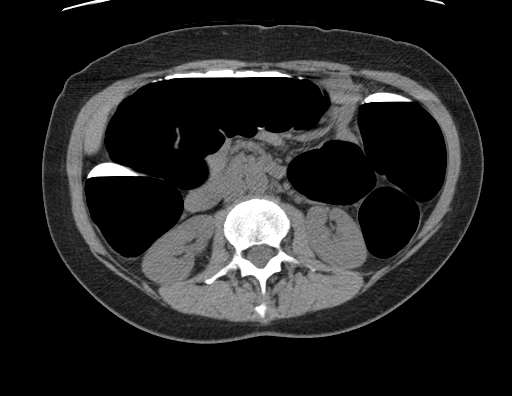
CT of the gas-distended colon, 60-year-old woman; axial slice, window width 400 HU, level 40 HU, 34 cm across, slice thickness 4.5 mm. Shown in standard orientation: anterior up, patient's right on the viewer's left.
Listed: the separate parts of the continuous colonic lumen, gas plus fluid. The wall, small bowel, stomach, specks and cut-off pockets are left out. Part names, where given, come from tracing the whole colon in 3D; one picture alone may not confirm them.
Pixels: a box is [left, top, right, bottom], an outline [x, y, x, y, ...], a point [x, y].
The fluid lies against the front wall of the bowel, so the patient is prone (lying on the front).
Level: about 7 cm above the iliac crests. The open lumen of the colon shows in 5 places.
Ascending colon near the right colic (hepatic) flexure, on the patient's right, at [86, 163, 182, 255]: 4.7 cm wide, about 10% fluid, tagged (990 HU), up to 11 mm deep, fluid at [88, 163, 134, 179]. Transverse colon, across the midline, at outline [211, 71, 286, 74, 292, 80, 307, 81, 315, 87, 324, 106, 303, 127, 293, 123, 284, 130, 270, 130, 263, 123, 255, 125, 250, 136, 238, 132, 229, 136, 218, 126, 216, 131, 223, 140, 204, 155, 197, 155, 183, 145, 181, 126, 176, 124, 169, 149, 202, 166, 202, 178, 192, 185, 181, 185, 112, 158, 115, 150, 107, 147, 106, 138, 123, 103, 142, 88, 163, 82, 167, 76]: 4.2 cm wide, about 5% fluid, contrast-tagged, about 640 HU, up to 7 mm deep, fluid at [164, 71, 290, 81]. Sigmoid colon, on the patient's left, at [290, 142, 373, 203]: 3.9 cm wide, no fluid. Descending colon, on the patient's left, at [359, 189, 417, 256]: 3.6 cm wide, no fluid. Transverse colon, on the patient's left, at [360, 93, 444, 198]: 4.8 cm wide, 5% of it is fluid, tagged bright, near 790 HU, up to 8 mm deep, fluid at [364, 93, 410, 104].